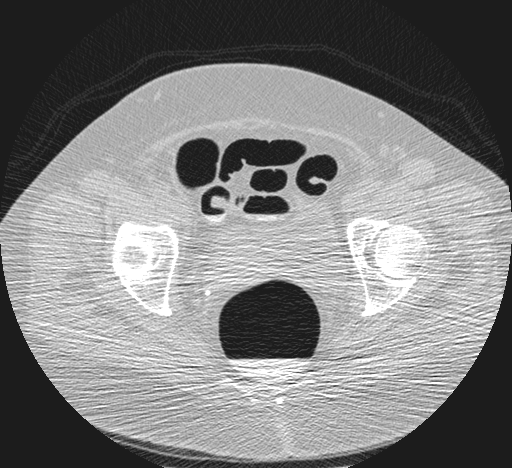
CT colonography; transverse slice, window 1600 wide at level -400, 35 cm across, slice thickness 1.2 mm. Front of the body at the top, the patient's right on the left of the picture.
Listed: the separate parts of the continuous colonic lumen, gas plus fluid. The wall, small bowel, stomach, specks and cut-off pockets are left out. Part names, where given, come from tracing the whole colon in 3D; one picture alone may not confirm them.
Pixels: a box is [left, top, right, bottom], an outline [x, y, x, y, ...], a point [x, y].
Patient supine (lying on the back): fluid settles along the posterior wall.
Height: about 12 cm below the top of the iliac crests. 2 separate pieces of colon lumen.
| Part | Side | Place | Width | Content |
| --- | --- | --- | --- | --- |
| colonic loop | on the patient's right | [177, 139, 218, 186] | 2.6 cm | no fluid |
| colonic loop | near the midline | [219, 281, 319, 382] | 6.5 cm | about 20% fluid, tagged (360 HU), up to 18 mm deep, fluid at [226, 356, 311, 382] |